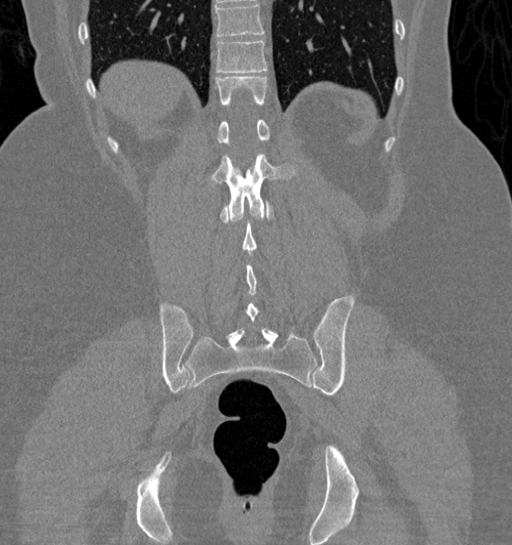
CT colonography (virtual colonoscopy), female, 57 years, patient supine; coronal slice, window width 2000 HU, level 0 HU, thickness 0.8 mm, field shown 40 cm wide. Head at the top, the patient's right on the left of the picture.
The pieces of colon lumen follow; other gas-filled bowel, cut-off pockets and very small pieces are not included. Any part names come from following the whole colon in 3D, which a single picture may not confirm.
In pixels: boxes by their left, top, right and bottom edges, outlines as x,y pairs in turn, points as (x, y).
One piece of colon lumen.
1. Rectum, near the midline: (l=214, t=380, r=285, b=494); 3.9 cm wide; gas-filled, no fluid.